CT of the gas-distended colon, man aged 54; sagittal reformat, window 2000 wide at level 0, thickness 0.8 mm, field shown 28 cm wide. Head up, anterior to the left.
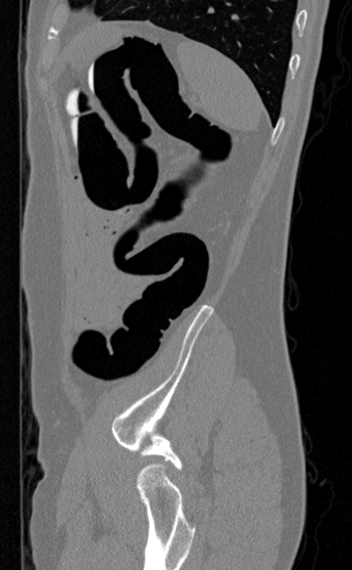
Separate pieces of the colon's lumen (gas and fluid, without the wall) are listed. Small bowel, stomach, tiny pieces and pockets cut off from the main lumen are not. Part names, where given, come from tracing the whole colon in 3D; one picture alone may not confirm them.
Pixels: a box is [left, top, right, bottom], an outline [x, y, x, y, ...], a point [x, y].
Patient prone (face down): fluid settles along the front wall.
The plane lies 9 cm left of the midline. Colon lumen: 3 pieces.
1. Colon: outline [129, 37, 160, 45, 176, 75, 177, 93, 190, 111, 187, 118, 197, 114, 209, 126, 228, 134, 230, 147, 222, 160, 202, 159, 199, 148, 160, 126, 132, 86, 130, 69, 125, 68, 120, 78, 136, 103, 140, 121, 149, 129, 141, 143, 154, 152, 157, 176, 142, 202, 107, 209, 93, 202, 86, 191, 79, 147, 74, 144, 70, 126, 75, 116, 67, 113, 66, 98, 73, 90, 86, 97, 89, 108, 76, 116, 95, 113, 103, 122, 125, 159, 125, 183, 129, 189, 135, 177, 137, 146, 120, 130, 89, 84, 91, 64, 123, 45, 124, 38]; 3.6 cm wide; fluid fills about 5%, contrast-tagged, about 770 HU, up to 12 mm deep, fluid at [89, 67, 94, 89] and [66, 90, 80, 146].
2. Colon: outline [134, 228, 137, 237, 132, 249, 123, 256, 126, 261, 170, 234, 188, 233, 201, 240, 208, 258, 204, 285, 191, 304, 167, 319, 167, 327, 159, 330, 157, 349, 136, 370, 113, 379, 99, 378, 87, 373, 73, 359, 80, 336, 86, 331, 99, 333, 112, 355, 111, 337, 119, 328, 129, 330, 123, 319, 125, 311, 143, 297, 150, 284, 171, 276, 185, 259, 181, 256, 162, 273, 122, 270, 115, 262, 115, 247]; 3.0 cm wide; filled with gas.
3. Colon: outline [168, 183, 177, 183, 180, 186, 183, 184, 184, 197, 180, 202, 180, 211, 169, 219, 153, 219, 150, 223, 143, 223, 142, 226, 140, 226, 142, 224, 142, 219, 143, 220, 145, 215, 151, 211, 156, 200, 159, 198, 160, 191]; 1.9 cm wide; filled with gas.